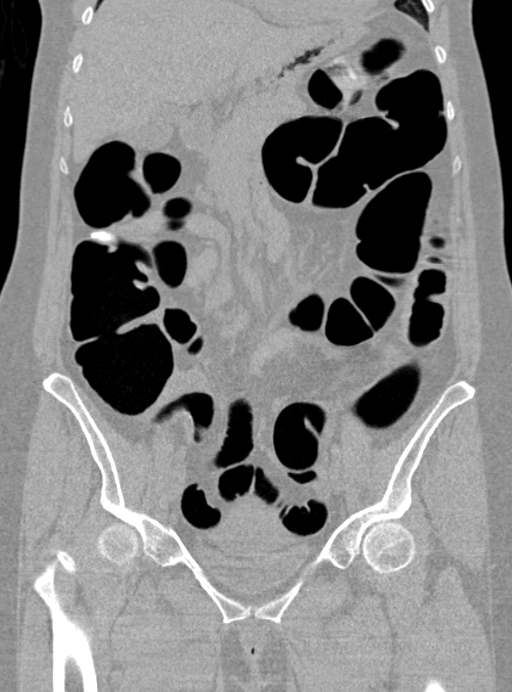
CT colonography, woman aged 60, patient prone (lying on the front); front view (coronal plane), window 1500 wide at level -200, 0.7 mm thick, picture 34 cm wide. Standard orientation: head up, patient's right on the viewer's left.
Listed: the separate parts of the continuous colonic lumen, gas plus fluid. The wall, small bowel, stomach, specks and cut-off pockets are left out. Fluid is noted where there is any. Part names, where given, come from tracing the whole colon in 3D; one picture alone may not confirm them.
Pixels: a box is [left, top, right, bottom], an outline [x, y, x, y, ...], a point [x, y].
Colon lumen: 16 pieces.
1. Loop of colon, on the patient's right: [71, 241, 172, 414]; 4.9 cm wide.
2. Loop of colon, on the patient's right: [75, 141, 148, 226]; 3.8 cm wide.
3. Loop of colon, on the patient's right: [143, 153, 179, 192]; 2.2 cm wide.
4. Loop of colon, on the patient's right: [154, 242, 185, 286]; 1.9 cm wide.
5. Loop of colon, on the patient's right: [165, 198, 189, 218]; 1.2 cm wide.
6. Loop of colon, near the midline: outline [303, 117, 330, 118, 339, 120, 341, 125, 335, 144, 321, 160, 311, 162, 301, 155, 294, 158, 297, 164, 309, 168, 311, 179, 302, 200, 292, 201, 279, 194, 270, 183, 262, 150, 274, 130]; 2.7 cm wide.
7. Loop of colon, on the patient's left: [274, 404, 323, 468]; 2.6 cm wide.
8. Loop of colon, on the patient's left: [290, 296, 323, 330]; 1.8 cm wide.
9. Loop of colon, on the patient's left: outline [318, 69, 326, 75, 341, 94, 340, 100, 331, 108, 319, 104, 312, 98, 310, 94, 309, 81, 312, 75]; 1.6 cm wide.
10. Loop of colon, on the patient's left: outline [417, 71, 430, 72, 438, 80, 442, 110, 437, 113, 445, 123, 441, 149, 421, 166, 402, 170, 376, 188, 363, 183, 365, 191, 350, 205, 315, 203, 319, 168, 338, 155, 347, 126, 376, 117, 393, 130, 398, 129, 399, 122, 386, 116, 388, 109, 378, 107, 376, 97, 391, 81]; 4.1 cm wide.
11. Loop of colon, on the patient's left: [326, 298, 372, 344]; 2.4 cm wide.
12. Loop of colon, on the patient's left: outline [358, 277, 365, 277, 377, 283, 390, 294, 393, 300, 393, 308, 383, 324, 376, 330, 352, 297, 351, 287]; 2.1 cm wide.
13. Loop of colon, on the patient's left: [357, 173, 430, 271]; 4.0 cm wide.
14. Loop of colon, on the patient's left: outline [404, 367, 410, 367, 417, 372, 417, 385, 409, 404, 388, 425, 370, 425, 358, 414, 357, 405, 360, 399, 383, 379]; 2.6 cm wide.
15. Loop of colon, on the patient's left: outline [383, 40, 393, 40, 401, 47, 401, 49, 398, 50, 399, 53, 396, 59, 391, 61, 388, 65, 377, 71, 369, 71, 364, 66, 364, 54, 366, 52, 372, 51, 375, 46]; 1.5 cm wide.
16. Loop of colon, on the patient's left: [410, 270, 444, 344]; 2.0 cm wide.